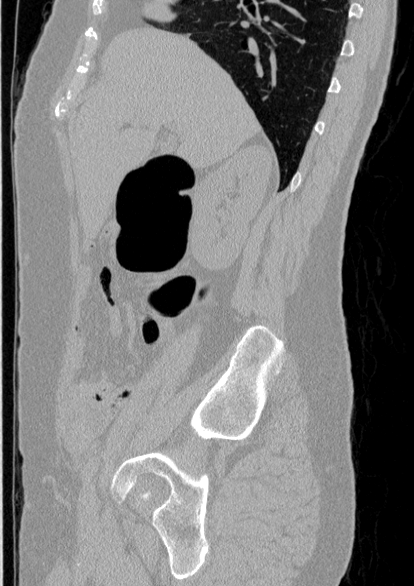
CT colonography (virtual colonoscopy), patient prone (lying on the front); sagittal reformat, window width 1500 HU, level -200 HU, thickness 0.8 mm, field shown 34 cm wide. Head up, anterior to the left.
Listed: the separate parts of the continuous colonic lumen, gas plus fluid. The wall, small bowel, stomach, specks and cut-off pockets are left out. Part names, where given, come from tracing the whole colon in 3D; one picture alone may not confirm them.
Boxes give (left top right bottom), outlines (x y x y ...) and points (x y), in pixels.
The plane lies 7 cm right of the midline. Colon lumen: 2 pieces.
| Part | Place | Width | Content |
| --- | --- | --- | --- |
| ascending colon near the cecum | (116 155 193 271) | 5.6 cm | gas only |
| cecum | (150 276 194 316) | 2.5 cm | gas-filled, no fluid |